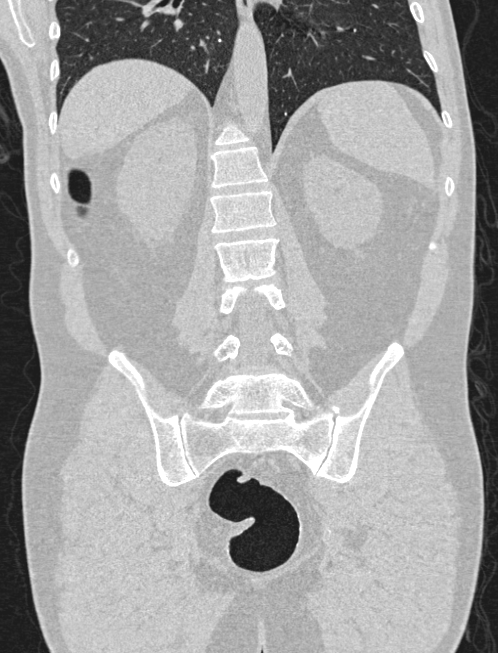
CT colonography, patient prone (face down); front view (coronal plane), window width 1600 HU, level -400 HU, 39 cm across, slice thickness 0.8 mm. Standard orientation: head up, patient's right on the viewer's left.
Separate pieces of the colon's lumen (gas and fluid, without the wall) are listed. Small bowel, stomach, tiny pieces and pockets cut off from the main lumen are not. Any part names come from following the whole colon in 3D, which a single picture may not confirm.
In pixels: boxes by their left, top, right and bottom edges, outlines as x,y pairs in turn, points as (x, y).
The open lumen of the colon shows in 2 places.
1. Hepatic flexure running into the ascending colon, on the patient's right: (l=69, t=171, r=89, b=202); 1.6 cm wide; filled with gas.
2. Rectum, near the midline: outline (231,470,240,472,235,479,240,484,254,479,271,488,296,514,298,534,293,551,274,567,248,569,237,564,230,554,231,539,256,520,252,515,231,520,210,506,213,487); 3.7 cm wide; gas-filled; some tagged residue lies along the wall.